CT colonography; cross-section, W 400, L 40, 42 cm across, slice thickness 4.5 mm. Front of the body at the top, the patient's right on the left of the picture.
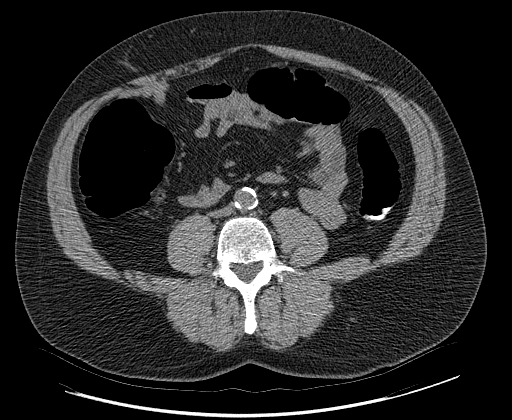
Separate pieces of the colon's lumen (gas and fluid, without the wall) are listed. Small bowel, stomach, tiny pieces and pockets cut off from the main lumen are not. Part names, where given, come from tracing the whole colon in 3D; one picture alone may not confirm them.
Boxes give (left top right bottom), outlines (x y x y ...) and points (x y), in pixels.
Patient supine (face up): fluid settles along the back wall.
The slice lies at the iliac crests. Colon lumen: 3 pieces.
Cecum near the ascending colon, on the patient's right, at (80 100 173 215): 5.2 cm wide, filled with gas. Transverse colon, on the patient's left, at (249 70 343 122): 3.2 cm wide, filled with gas. Descending colon near the sigmoid colon, on the patient's left, at (360 130 399 219): 2.5 cm wide, 5% of it is fluid, contrast-tagged, about 380 HU, fluid at (367 205 389 219).